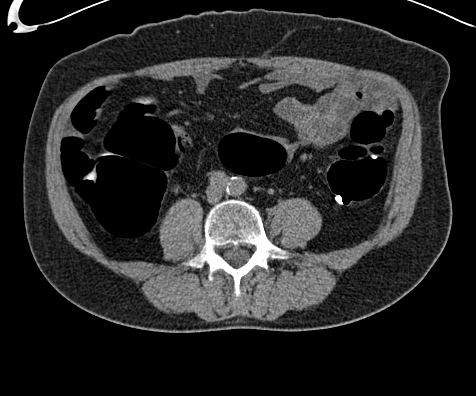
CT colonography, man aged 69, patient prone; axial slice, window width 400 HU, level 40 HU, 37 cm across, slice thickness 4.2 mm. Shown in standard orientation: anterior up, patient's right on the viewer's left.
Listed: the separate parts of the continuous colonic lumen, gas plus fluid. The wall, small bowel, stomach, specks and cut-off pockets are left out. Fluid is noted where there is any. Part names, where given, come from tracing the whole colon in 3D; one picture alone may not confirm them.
Pixels: a box is [left, top, right, bottom], an outline [x, y, x, y, ...], a point [x, y].
Height: about 1 cm above the iliac crests. 6 separate pieces of colon lumen.
Colonic loop, on the patient's right, at [80, 156, 165, 235]: 5.2 cm wide, gas, with bright residue at its wall. Colonic loop, on the patient's right, at outline [133, 107, 145, 107, 147, 110, 143, 111, 140, 117, 156, 119, 169, 129, 173, 137, 173, 148, 172, 161, 167, 168, 107, 148, 106, 140]: 3.4 cm wide. Colonic loop, near the midline, at [220, 134, 284, 175]: 3.0 cm wide. Colonic loop, on the patient's left, at [329, 160, 384, 203]: 2.4 cm wide, gas, with bright residue at its wall. Colonic loop, on the patient's left, at [344, 148, 361, 156]: 0.6 cm wide. Colonic loop, on the patient's left, at [352, 112, 392, 142]: 2.1 cm wide.